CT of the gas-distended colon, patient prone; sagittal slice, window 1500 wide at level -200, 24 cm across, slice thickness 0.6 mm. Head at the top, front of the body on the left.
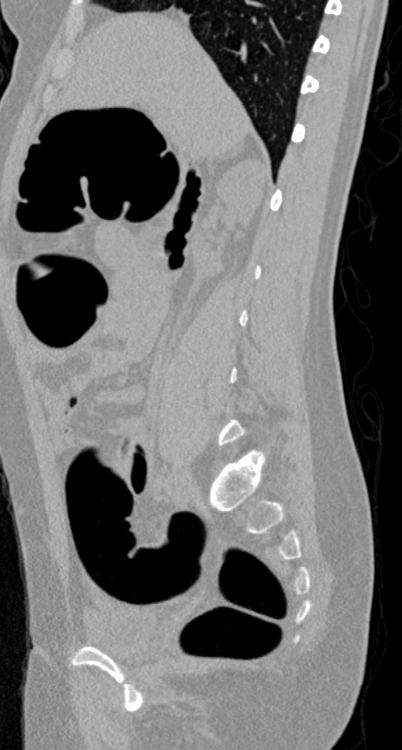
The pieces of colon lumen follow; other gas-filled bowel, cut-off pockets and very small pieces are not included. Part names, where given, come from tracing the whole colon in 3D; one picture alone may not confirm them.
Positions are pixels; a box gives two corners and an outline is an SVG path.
The plane lies 4 cm right of the midline. Colon lumen: 5 pieces.
| Part | Place | Width | Content |
| --- | --- | --- | --- |
| transverse colon running into the hepatic flexure | x1=17 y1=108 x2=178 y2=231 | 4.8 cm | no fluid |
| transverse colon | x1=17 y1=255 x2=107 y2=346 | 4.0 cm | gas-filled, no fluid |
| sigmoid colon | outline M86 451H92L101 466L123 481L132 497L131 510L123 518L135 541L126 553L128 559L139 549L167 545L173 515L190 512L200 520L204 535L197 557L199 573L184 591L167 599L131 603L111 595L90 576L75 543L66 492L71 464Z | 3.6 cm | no fluid |
| rectum | x1=180 y1=607 x2=280 y2=659 | 2.9 cm | no fluid |
| rectum near the sigmoid colon | outline M233 549L255 557L279 583L285 601L284 615L280 618L234 603L221 591V568L227 552Z | 2.9 cm | filled with gas |